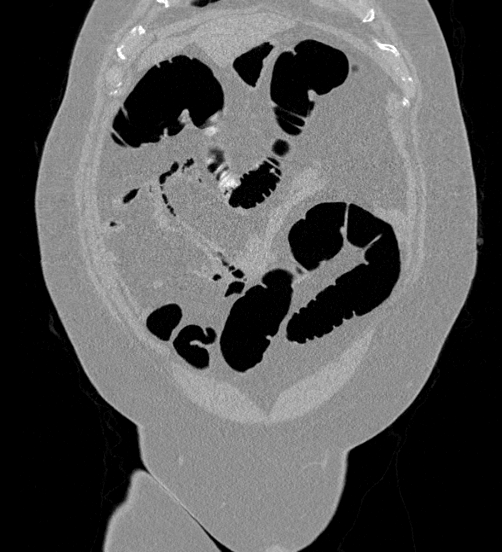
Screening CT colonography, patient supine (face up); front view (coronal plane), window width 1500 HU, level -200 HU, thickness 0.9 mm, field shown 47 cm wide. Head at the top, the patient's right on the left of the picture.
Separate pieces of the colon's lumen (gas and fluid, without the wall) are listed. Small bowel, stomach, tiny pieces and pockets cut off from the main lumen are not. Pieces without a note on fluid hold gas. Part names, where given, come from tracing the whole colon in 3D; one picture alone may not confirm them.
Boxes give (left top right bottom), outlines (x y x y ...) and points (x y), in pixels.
7 separate pieces of colon lumen.
1. Stretch from the transverse colon to the ascending colon, on the patient's right: outline (179 55 196 59 210 70 222 91 221 108 197 126 185 107 176 119 182 128 175 134 169 135 166 126 157 141 132 146 115 130 114 119 120 109 129 118 124 102 152 67 159 68 162 61 172 63 172 58); 4.9 cm wide.
2. Transverse colon, near the midline: outline (264 161 273 166 268 168 268 172 278 178 274 183 274 188 268 189 268 195 262 192 263 199 259 202 256 201 255 205 246 208 240 204 236 206 230 204 229 200 232 193 226 192 220 186 223 179 228 177 239 187 242 183 241 178 244 178 243 175 248 175 249 171 256 171 265 163); 2.2 cm wide; 15% of it is fluid, tagged bright, near 350 HU, fluid at (220 177 237 191).
3. Sigmoid colon, near the midline: outline (274 270 283 270 291 276 286 313 276 332 264 336 269 343 259 362 238 370 223 355 221 335 234 303 250 288 257 285 267 288 263 277); 4.2 cm wide.
4. Left colic (splenic) flexure running into the transverse colon, on the patient's left: outline (306 40 342 52 347 61 347 73 341 83 325 93 318 94 311 88 306 90 307 99 313 105 306 110 305 116 283 110 303 121 301 125 288 122 299 130 294 134 279 124 275 112 279 106 271 96 271 81 279 56 285 52 296 55 295 47); 4.3 cm wide.
5. Transverse colon, on the patient's left: (274 140 287 154); 1.1 cm wide.
6. Sigmoid colon, on the patient's left: outline (350 204 390 225 398 251 396 281 387 297 361 315 352 310 349 318 343 316 341 323 333 324 330 331 320 336 314 334 312 339 306 337 304 342 288 339 287 327 294 313 299 314 325 288 335 286 342 275 360 264 367 265 365 253 382 235 377 234 364 246 348 240); 4.1 cm wide.
7. Sigmoid colon, on the patient's left: (288 202 345 269); 4.1 cm wide.